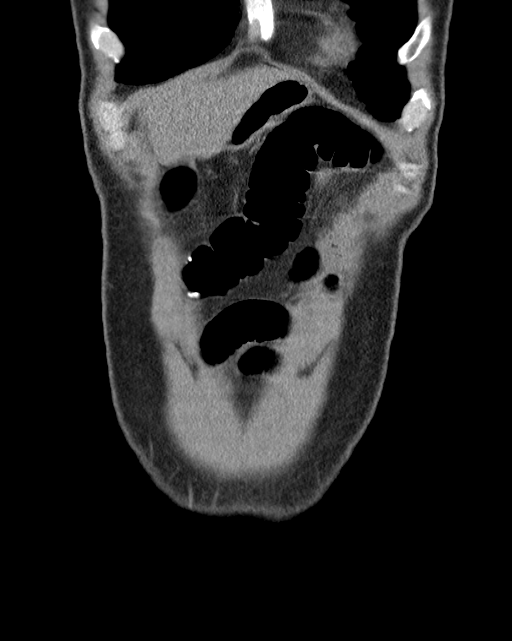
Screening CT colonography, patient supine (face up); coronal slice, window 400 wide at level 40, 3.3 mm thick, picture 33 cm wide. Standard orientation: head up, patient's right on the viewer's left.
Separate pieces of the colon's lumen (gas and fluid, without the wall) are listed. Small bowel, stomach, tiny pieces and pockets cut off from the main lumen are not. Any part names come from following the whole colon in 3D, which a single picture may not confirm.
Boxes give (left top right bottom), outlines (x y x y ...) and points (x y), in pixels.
2 separate pieces of colon lumen.
1. Hepatic flexure, on the patient's right: (164 172 192 201); 1.7 cm wide; filled with gas.
2. Transverse colon, across the midline: outline (314 108 340 116 367 138 365 161 353 164 349 156 338 164 336 147 325 158 320 143 313 142 313 166 300 168 307 184 299 191 303 200 295 202 302 210 293 217 299 224 294 237 222 289 197 288 189 270 200 250 218 254 212 239 220 228 233 219 246 228 249 222 262 226 245 207 268 138 299 110); 3.3 cm wide; no fluid.